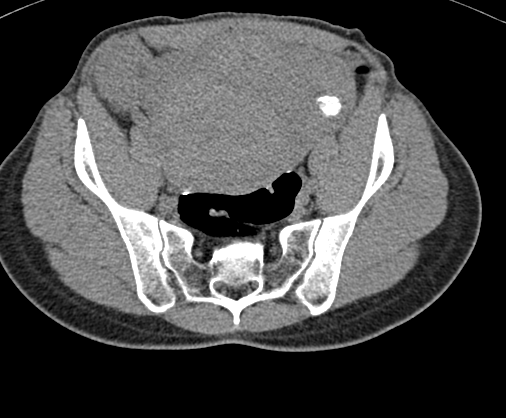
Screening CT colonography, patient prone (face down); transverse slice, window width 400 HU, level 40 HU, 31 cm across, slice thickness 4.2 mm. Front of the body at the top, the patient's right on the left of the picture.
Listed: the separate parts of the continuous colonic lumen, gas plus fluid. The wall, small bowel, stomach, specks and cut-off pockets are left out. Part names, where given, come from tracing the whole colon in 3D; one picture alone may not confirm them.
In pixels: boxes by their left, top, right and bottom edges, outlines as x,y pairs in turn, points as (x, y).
The slice lies about 6 cm below the iliac crests. Colon lumen: one piece.
1. Colonic loop, near the midline: outline (285,174,293,174,300,183,292,198,291,209,278,218,264,222,251,221,233,214,225,207,210,204,206,209,207,216,217,222,225,221,233,227,210,230,185,220,180,211,181,198,189,195,232,198,264,189,269,196,273,196,276,193,273,184); 1.8 cm wide; gas only.